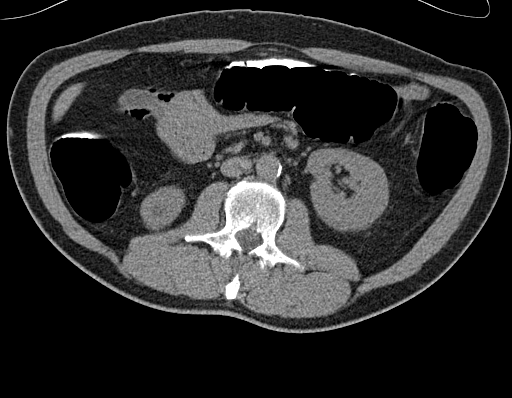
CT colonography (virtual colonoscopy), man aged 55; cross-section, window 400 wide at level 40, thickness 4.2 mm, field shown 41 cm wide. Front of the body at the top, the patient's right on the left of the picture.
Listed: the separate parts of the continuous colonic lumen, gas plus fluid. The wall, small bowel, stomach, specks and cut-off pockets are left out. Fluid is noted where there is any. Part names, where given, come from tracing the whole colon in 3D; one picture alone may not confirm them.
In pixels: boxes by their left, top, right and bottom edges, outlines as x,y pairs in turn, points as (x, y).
The fluid lies against the anterior wall of the bowel, so the patient is prone (face down).
Height: about 7 cm above the iliac crests. The open lumen of the colon shows in 3 places.
| Part | Side | Place | Width | Content |
| --- | --- | --- | --- | --- |
| ascending colon | on the patient's right | (l=51, t=133, r=129, b=219) | 4.6 cm | 5% of it is fluid, tagged bright, near 260 HU, up to 10 mm deep, fluid at (l=61, t=133, r=107, b=144) |
| transverse colon | on the patient's left | outline (266,60,292,60,310,64,311,68,324,66,357,72,390,88,395,94,394,107,366,137,356,140,350,133,342,141,308,134,294,116,296,104,289,109,250,108,245,99,238,109,225,106,223,96,217,98,217,86,230,64) | 5.6 cm | 5% of it is fluid, tagged bright, near 580 HU, up to 8 mm deep, fluid at (l=228, t=60, r=310, b=69) |
| descending colon | on the patient's left | (l=419, t=102, r=475, b=189) | 4.1 cm | a trace of fluid |